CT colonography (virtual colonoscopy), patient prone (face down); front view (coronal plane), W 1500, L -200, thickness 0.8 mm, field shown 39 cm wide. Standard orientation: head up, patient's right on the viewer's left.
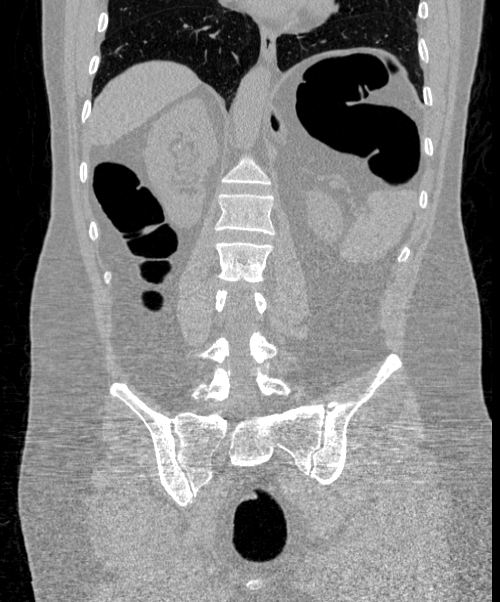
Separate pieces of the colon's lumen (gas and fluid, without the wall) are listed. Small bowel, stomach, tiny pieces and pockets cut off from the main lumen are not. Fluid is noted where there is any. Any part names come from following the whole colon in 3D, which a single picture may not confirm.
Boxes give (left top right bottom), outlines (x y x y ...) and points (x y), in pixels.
5 separate pieces of colon lumen.
| Part | Side | Place | Width |
| --- | --- | --- | --- |
| hepatic flexure running into the ascending colon | on the patient's right | outline (102 163 126 167 138 180 135 188 148 189 161 208 163 220 138 229 136 237 167 224 176 237 173 252 166 257 147 257 132 252 127 243 133 238 124 237 129 233 119 230 112 222 95 194 94 172) | 3.3 cm |
| ascending colon | on the patient's right | (141 261 169 283) | 1.5 cm |
| ascending colon | on the patient's right | (143 291 161 309) | 1.2 cm |
| rectum | near the midline | (233 490 285 560) | 4.0 cm |
| descending colon running into the left colic (splenic) flexure | on the patient's left | outline (357 53 381 61 387 81 373 89 364 84 365 97 358 84 359 99 344 103 387 106 414 123 419 159 416 171 405 181 389 182 371 170 368 162 380 152 378 147 364 157 339 151 311 135 298 117 297 90 306 82 305 72 323 59) | 3.9 cm |